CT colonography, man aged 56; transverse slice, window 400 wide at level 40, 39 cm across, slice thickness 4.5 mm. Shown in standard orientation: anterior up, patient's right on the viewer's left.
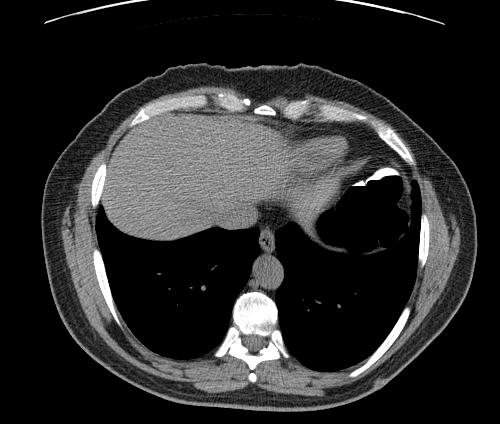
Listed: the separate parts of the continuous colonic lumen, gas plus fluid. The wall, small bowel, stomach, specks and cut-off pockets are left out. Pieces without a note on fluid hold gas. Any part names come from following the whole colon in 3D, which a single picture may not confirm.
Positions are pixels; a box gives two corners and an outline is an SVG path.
Patient prone: fluid settles along the front wall.
Height: about 23 cm above the iliac crests. The open lumen of the colon shows in one place.
1. Left colic (splenic) flexure, on the patient's left: outline M383 169H391L397 174L401 192L392 211L404 217V226L387 244H382L378 237L371 245L359 248L333 241L321 224L326 214L333 212L340 220L337 208L341 200L346 201V192L353 184L364 182Z; 4.0 cm wide; about 5% fluid, tagged bright, near 590 HU, fluid at x1=353 y1=169 x2=397 y2=186.